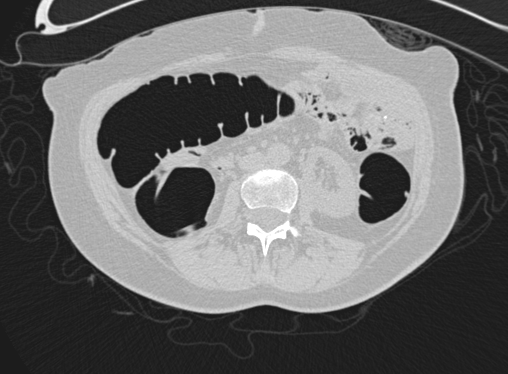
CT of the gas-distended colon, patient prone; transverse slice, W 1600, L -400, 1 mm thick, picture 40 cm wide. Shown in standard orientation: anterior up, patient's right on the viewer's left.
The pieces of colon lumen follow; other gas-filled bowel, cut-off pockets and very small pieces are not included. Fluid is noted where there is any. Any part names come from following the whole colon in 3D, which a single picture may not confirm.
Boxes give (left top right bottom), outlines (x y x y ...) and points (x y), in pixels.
Level: about 5 cm above the top of the iliac crests. The open lumen of the colon shows in 4 places.
Transverse colon, on the patient's right, at outline (218 73 234 75 240 86 242 78 255 76 279 92 275 117 265 122 261 113 260 124 250 126 246 110 246 127 234 136 225 135 224 123 218 122 220 135 216 140 202 144 198 137 196 145 185 146 181 139 175 151 167 147 162 157 155 151 157 164 132 186 121 185 112 167 116 149 112 147 109 155 103 157 98 147 98 133 107 112 141 86 163 76 172 77 176 85 180 77 190 84 190 75 205 74 214 85 213 75): 5.2 cm wide. Ascending colon, on the patient's right, at (136 168 214 236): 3.9 cm wide. Transverse colon, near the midline, at (280 93 293 115): 1.1 cm wide. Descending colon, on the patient's left, at (359 153 409 222): 3.3 cm wide.
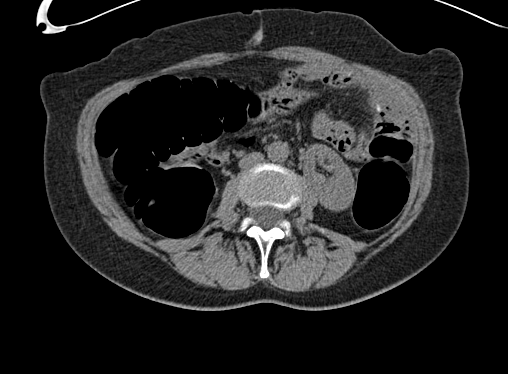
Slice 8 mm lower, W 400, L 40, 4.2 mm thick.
Colon lumen: 3 pieces.
Transverse colon, on the patient's right, at outline (166 76 178 81 179 90 183 81 189 81 194 89 194 81 201 79 212 83 217 91 219 84 230 85 246 97 244 118 238 126 226 128 226 114 217 115 221 129 216 136 204 140 200 130 200 142 190 145 182 134 183 147 174 153 168 145 168 156 164 159 150 149 157 162 123 181 115 173 120 147 115 146 108 154 98 149 99 119 122 96 129 97 144 83 152 86 154 80): 5.0 cm wide. Ascending colon, on the patient's right, at (127 168 212 236): 4.0 cm wide. Descending colon, on the patient's left, at (354 163 408 227): 3.7 cm wide.
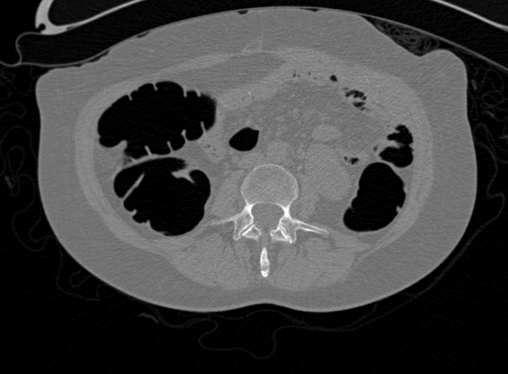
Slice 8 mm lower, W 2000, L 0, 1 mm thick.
The open lumen of the colon shows in 3 places.
Transverse colon, on the patient's right, at (98 82 214 157): 4.2 cm wide. Ascending colon, on the patient's right, at (114 158 209 234): 4.2 cm wide. Descending colon, on the patient's left, at (344 163 404 230): 3.4 cm wide.